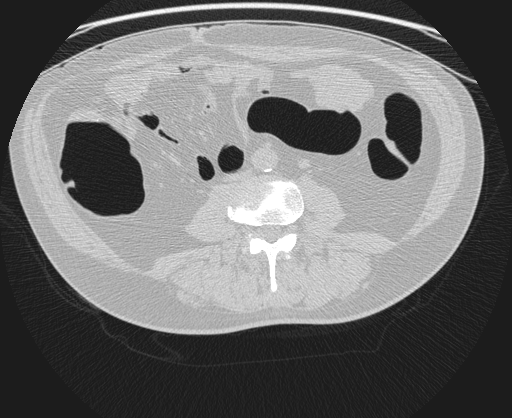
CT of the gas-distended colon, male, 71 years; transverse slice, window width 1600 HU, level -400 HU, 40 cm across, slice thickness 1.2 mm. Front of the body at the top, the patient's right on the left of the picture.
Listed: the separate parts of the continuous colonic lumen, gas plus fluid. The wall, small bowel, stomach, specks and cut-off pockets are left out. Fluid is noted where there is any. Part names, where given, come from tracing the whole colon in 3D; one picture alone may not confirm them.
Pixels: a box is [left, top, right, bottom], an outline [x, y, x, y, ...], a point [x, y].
The fluid lies against the anterior wall of the bowel, so the patient is prone (face down).
Level: about 3 cm above the top of the iliac crests. Colon lumen: 4 pieces.
Cecum near the ascending colon, on the patient's right, at [61, 111, 143, 215]: 5.2 cm wide, fluid fills about 5%, not tagged, about 50 HU, up to 10 mm deep, fluid at [68, 111, 103, 123]. Sigmoid colon, on the patient's left, at [248, 97, 360, 154]: 3.3 cm wide. Descending colon, on the patient's left, at outline [372, 139, 381, 140, 387, 151, 405, 165, 406, 171, 401, 176, 395, 178, 385, 178, 374, 172, 368, 154, 368, 146]: 1.9 cm wide. Descending colon, on the patient's left, at [385, 94, 421, 162]: 2.6 cm wide.